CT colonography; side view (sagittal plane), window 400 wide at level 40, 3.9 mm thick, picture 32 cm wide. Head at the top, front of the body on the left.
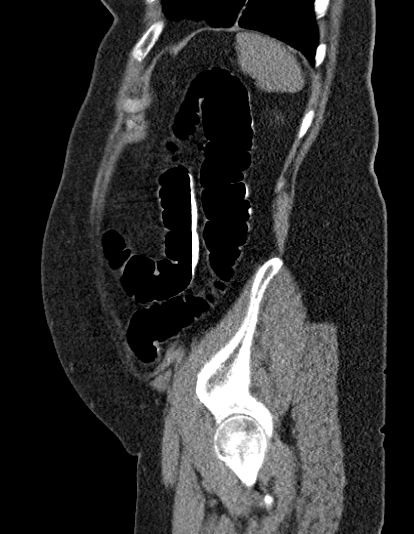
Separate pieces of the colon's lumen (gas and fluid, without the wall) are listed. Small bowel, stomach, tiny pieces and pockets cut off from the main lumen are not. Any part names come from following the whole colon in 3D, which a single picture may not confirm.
Boxes give (left top right bottom), outlines (x y x y ...) and points (x y), in pixels.
The fluid lies against the back wall of the bowel, so the patient is supine.
The plane lies 10 cm left of the midline. Colon lumen: 6 pieces.
1. Transverse colon: (106 235 122 254); 1.1 cm wide; gas only.
2. Transverse colon: (112 251 127 263); 0.5 cm wide; filled with gas.
3. Transverse colon: outline (176 168 183 169 187 175 191 182 188 189 193 192 195 201 194 275 173 294 141 301 133 291 129 292 124 281 128 262 137 256 150 260 153 264 150 275 156 278 161 275 159 262 167 260 177 266 181 261 167 252 167 235 173 229 165 224 166 208 161 195 163 177); 2.5 cm wide; 10% of it is fluid, tagged (790 HU), up to 7 mm deep, fluid at (189 191 197 276).
4. Sigmoid colon near the descending colon: outline (175 298 179 298 184 304 187 304 190 299 201 302 197 312 192 312 186 322 160 340 156 336 150 343 154 348 150 358 143 357 129 335 134 316 154 306 166 304); 2.3 cm wide; gas-filled, no fluid.
5. Left colic (splenic) flexure: outline (186 106 196 115 197 118 195 122 188 118 187 120 193 127 190 131 184 130 184 132 181 133 179 131 180 117 183 114 184 107); 0.8 cm wide; gas only.
6. Descending colon running into the left colic (splenic) flexure: outline (214 70 234 77 244 88 251 130 250 146 243 151 249 157 248 163 239 171 241 178 228 181 229 186 242 184 241 200 249 206 241 220 245 231 243 242 235 247 237 255 229 259 231 263 220 264 231 271 227 277 216 271 205 236 206 224 212 219 204 209 203 192 208 187 201 181 201 170 208 159 205 149 214 140 205 132 206 96 196 95 197 110 188 99 199 77); 3.5 cm wide; gas, with bright residue at its wall.